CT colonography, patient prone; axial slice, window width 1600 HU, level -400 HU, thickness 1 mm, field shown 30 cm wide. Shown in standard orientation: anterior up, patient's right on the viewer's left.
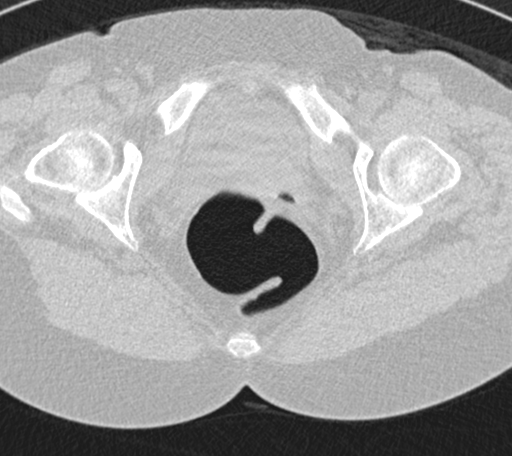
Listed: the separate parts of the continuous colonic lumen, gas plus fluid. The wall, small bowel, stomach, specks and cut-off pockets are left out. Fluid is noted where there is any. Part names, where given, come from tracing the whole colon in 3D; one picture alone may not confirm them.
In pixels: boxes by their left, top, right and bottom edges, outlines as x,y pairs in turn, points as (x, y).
Height: about 15 cm below the top of the iliac crests. The open lumen of the colon shows in one place.
1. Rectum near the sigmoid colon, across the midline: outline (218,195,241,197,262,207,252,224,256,235,274,218,297,227,316,255,317,268,309,282,280,303,249,312,243,309,282,283,279,275,236,293,209,283,192,258,187,236,199,210); 4.0 cm wide.